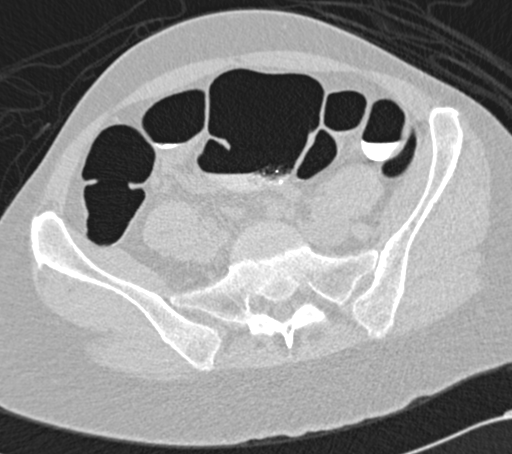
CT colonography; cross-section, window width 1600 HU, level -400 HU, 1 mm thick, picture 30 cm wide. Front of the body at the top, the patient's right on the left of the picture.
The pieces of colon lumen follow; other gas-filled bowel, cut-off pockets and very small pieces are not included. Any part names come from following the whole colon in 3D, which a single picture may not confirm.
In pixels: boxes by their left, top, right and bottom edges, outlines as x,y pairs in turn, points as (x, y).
Position: supine (lying on the back), as the fluid layers on the back side.
The slice lies about 4 cm below the iliac crests. Colon lumen: 7 pieces.
Colon, on the patient's right, at (l=82, t=125, r=154, b=243): 3.3 cm wide, gas-filled, no fluid. Colon, on the patient's right, at (l=143, t=90, r=204, b=148): 2.8 cm wide, 5% of it is fluid, tagged (420 HU), up to 4 mm deep, fluid at (l=155, t=142, r=185, b=148). Colon, across the midline, at (l=198, t=69, r=322, b=191): 5.1 cm wide, fluid fills about 10%, about 150 HU, up to 13 mm deep, fluid at (l=206, t=170, r=264, b=191). Colon, on the patient's left, at outline (321,130,328,134,333,140,335,145,335,154,321,169,308,177,300,177,297,174,298,169): 1.4 cm wide, filled with gas. Colon, on the patient's left, at (l=325, t=91, r=365, b=129): 2.1 cm wide, filled with gas. Colon, on the patient's left, at (l=362, t=100, r=403, b=160): 2.1 cm wide, about 30% fluid, tagged bright, near 1050 HU, up to 13 mm deep, fluid at (l=362, t=139, r=399, b=160). Colon, on the patient's left, at outline (411,135,413,135,414,137,414,147,411,157,405,167,399,173,394,175,388,175,384,173,383,167,385,163,395,159,402,153): 0.9 cm wide, no fluid.